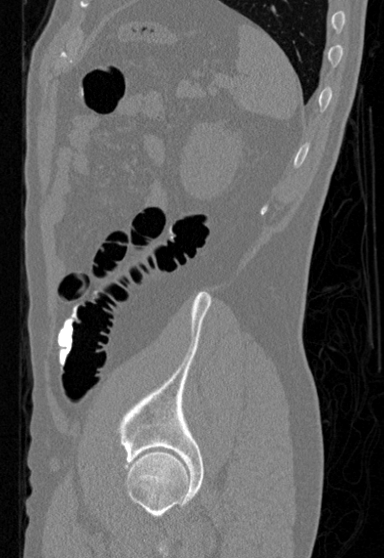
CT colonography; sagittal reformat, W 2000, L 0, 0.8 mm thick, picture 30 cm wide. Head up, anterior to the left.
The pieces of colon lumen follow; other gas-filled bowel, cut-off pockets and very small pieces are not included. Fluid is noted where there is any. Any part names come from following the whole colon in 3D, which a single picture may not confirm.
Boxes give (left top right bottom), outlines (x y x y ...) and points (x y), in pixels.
Position: prone (lying on the front), as the fluid layers on the anterior side.
The plane lies 9 cm left of the midline. 5 separate pieces of colon lumen.
Sigmoid-descending junction at outline (100 295 105 295 114 304 106 301 110 309 101 307 112 316 107 318 111 326 106 325 107 333 103 330 98 332 107 341 98 340 96 343 101 347 96 347 94 352 103 351 105 358 102 365 95 369 98 372 93 376 97 381 80 397 73 399 68 396 63 384 65 366 60 362 58 335 75 306 85 307 86 302 96 304): 3.0 cm wide, fluid fills about 15%, contrast-tagged, about 1430 HU, fluid at (58 306 78 365). Transverse colon near the splenic flexure at (83 68 124 113): 2.8 cm wide. Descending colon at (107 285 127 300): 0.9 cm wide. Descending colon at (131 269 140 282): 0.6 cm wide. Descending colon at outline (196 215 203 215 205 218 201 222 208 230 204 243 195 248 192 257 184 251 182 254 185 261 182 264 174 256 172 260 176 266 171 270 161 269 155 254 156 250 160 247 166 247 168 241 175 242 174 238 177 234 169 231 173 229 177 221): 2.3 cm wide, a trace of fluid.